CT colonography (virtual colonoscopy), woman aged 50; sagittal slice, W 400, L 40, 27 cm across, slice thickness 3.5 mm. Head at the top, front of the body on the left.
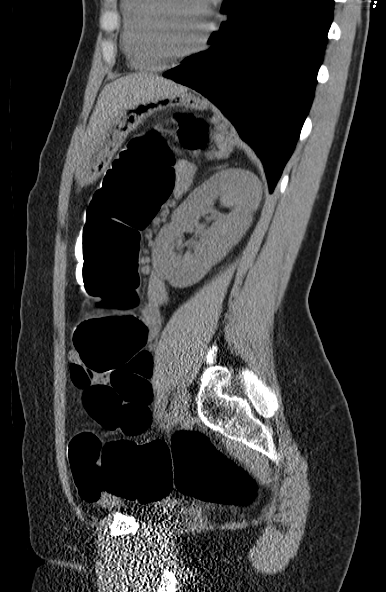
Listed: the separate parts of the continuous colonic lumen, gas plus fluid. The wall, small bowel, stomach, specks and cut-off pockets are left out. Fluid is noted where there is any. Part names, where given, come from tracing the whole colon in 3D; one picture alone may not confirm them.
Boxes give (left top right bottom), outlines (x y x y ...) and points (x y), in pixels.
Patient prone (face down): fluid settles along the anterior wall.
The plane lies 4 cm left of the midline. 5 separate pieces of colon lumen.
Sigmoid colon at (69 434 171 503): 3.6 cm wide. Transverse colon at (74 318 145 370): 3.2 cm wide. Transverse colon near the splenic flexure at outline (149 135 157 137 171 155 172 163 167 166 173 169 173 185 142 228 116 215 105 215 108 220 138 232 138 283 132 289 136 302 130 306 110 305 100 294 82 289 76 276 79 261 75 248 79 232 86 225 84 215 103 187 107 173 114 170 115 160 122 158 121 153 128 151 132 142): 4.2 cm wide, about 5% fluid, tagged bright, near 1290 HU, up to 8 mm deep, fluid at (75 230 86 290). Rectosigmoid region at (174 433 252 501): 3.4 cm wide. Descending colon running into the splenic flexure at (180 119 201 146): 1.4 cm wide.